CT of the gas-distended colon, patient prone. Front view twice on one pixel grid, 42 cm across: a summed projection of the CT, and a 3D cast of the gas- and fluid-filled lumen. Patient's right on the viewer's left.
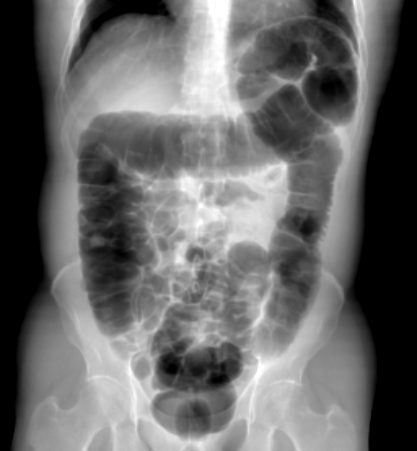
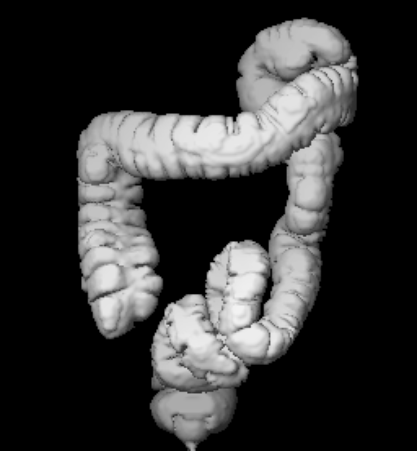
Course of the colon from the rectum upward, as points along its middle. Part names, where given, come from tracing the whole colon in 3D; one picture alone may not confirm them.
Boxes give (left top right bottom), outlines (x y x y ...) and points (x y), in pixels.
Rectum: (194 445) -> (211 423) -> (196 398) -> (184 383).
Upper rectum or lowest sigmoid colon: (184 383) -> (191 359) -> (227 365).
Sigmoid colon: (227 365) -> (219 368) -> (180 374) -> (167 343) -> (180 313) -> (189 331) -> (203 357) -> (231 370) -> (228 332) -> (219 297) -> (239 262) -> (248 271) -> (240 308) -> (248 343) -> (280 338) -> (284 321).
Sigmoid-descending junction: (284 321) -> (298 289) -> (295 258) -> (290 248).
Descending colon: (290 248) -> (309 223) -> (314 190) -> (316 151) -> (292 127) -> (267 98) -> (273 63) -> (283 52).
Left colic (splenic) flexure: (283 52) -> (312 38) -> (335 63) -> (335 82).
Transverse colon: (335 82) -> (337 97) -> (312 106) -> (283 131) -> (248 149) -> (208 151) -> (172 151) -> (156 150).
Hepatic flexure: (156 150) -> (126 141) -> (99 161).
Ascending colon: (99 161) -> (109 198) -> (110 233).
Upper cecum or lowest ascending colon: (110 233) -> (118 263).
Cecum: (118 263) -> (128 293).
Length along the centre, lowest rectum to cecum: 173 cm. Gas 3,140 mL, fluid 130 mL. Most fluid lies in the sigmoid colon (40 mL). The lumen is widest in the descending colon (4.9 cm). The splenic flexure is 21 cm and the hepatic flexure 11 cm above the top of the iliac crests.